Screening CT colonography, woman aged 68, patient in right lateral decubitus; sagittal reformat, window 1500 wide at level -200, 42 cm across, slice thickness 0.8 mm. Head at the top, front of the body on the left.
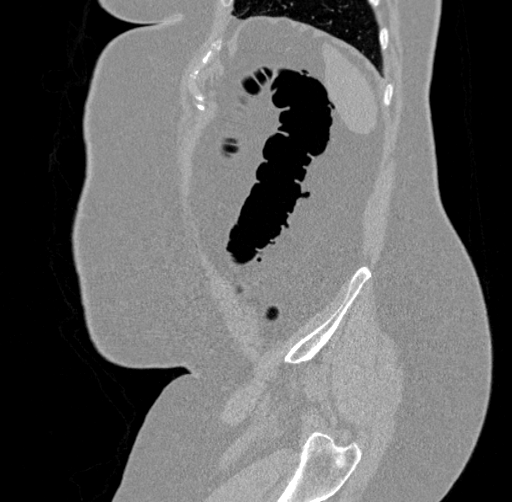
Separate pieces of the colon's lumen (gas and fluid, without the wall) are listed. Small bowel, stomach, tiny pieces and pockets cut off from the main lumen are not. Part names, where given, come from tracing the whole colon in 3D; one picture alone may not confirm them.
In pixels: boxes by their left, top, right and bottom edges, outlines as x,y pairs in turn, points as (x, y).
The plane lies 11 cm left of the midline. Colon lumen: 2 pieces.
| Part | Place | Width | Content |
| --- | --- | --- | --- |
| descending colon near the left colic (splenic) flexure | outline (282,70,305,75,323,86,330,102,326,105,331,118,328,139,322,152,305,154,310,160,301,166,305,170,303,179,295,177,293,181,301,193,308,195,296,198,292,211,286,212,287,227,280,224,279,233,268,240,271,243,262,248,255,246,254,255,240,262,227,249,231,230,238,224,255,183,260,182,258,167,268,161,263,154,266,141,277,133,289,136,278,128,283,125,279,120,281,112,291,107,276,106,272,97,277,87,271,88) | 3.5 cm | gas only |
| left colic (splenic) flexure | (l=244, t=79, r=258, b=93) | 1.0 cm | gas only |